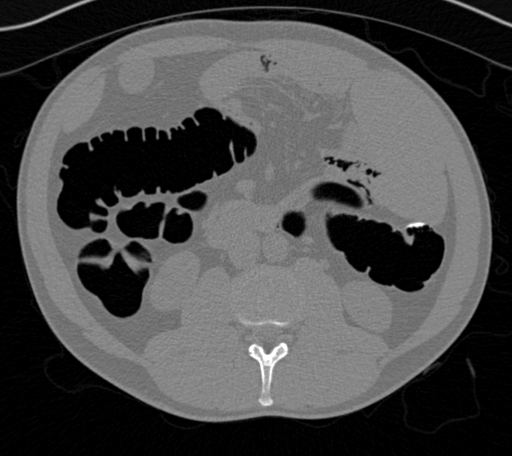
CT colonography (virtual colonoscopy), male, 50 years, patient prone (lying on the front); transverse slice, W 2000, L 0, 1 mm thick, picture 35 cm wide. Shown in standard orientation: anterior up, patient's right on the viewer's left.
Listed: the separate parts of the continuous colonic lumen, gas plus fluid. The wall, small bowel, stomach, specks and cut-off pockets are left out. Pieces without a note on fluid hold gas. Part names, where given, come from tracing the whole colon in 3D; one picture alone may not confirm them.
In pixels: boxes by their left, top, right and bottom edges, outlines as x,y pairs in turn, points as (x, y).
Height: about 6 cm above the top of the iliac crests. 5 separate pieces of colon lumen.
Transverse colon, on the patient's right, at outline (204,108,252,133,252,152,248,155,245,146,237,161,230,139,232,165,180,191,162,192,157,185,153,193,141,188,125,196,114,185,114,204,94,199,107,213,88,212,90,223,106,222,102,231,75,228,61,218,60,172,69,167,63,159,75,145,86,143,91,152,93,138,101,142,101,135,114,131,123,132,126,142,131,128,141,130,143,142,147,128,154,128,156,140,159,131,170,140,172,128,186,128,185,119,198,126,194,115): 3.6 cm wide. Ascending colon, on the patient's right, at outline (118,253,134,274,138,275,144,270,147,270,148,274,141,290,139,306,133,313,125,316,115,315,109,311,102,300,83,284,78,273,80,264,96,265,102,270,108,269): 2.9 cm wide. Ascending colon, on the patient's right, at (l=80, t=240, r=110, b=256): 1.1 cm wide. Ascending colon, on the patient's right, at (l=126, t=242, r=145, b=254): 0.7 cm wide. Descending colon, on the patient's left, at outline (342,215,354,216,358,222,384,223,391,232,399,232,409,246,415,234,408,232,407,225,424,223,443,242,437,268,414,290,374,280,369,275,369,265,358,270,331,240,327,222): 3.1 cm wide, under 5% fluid, contrast-tagged, about 800 HU, up to 5 mm deep, fluid at (l=407, t=222, r=425, b=228).